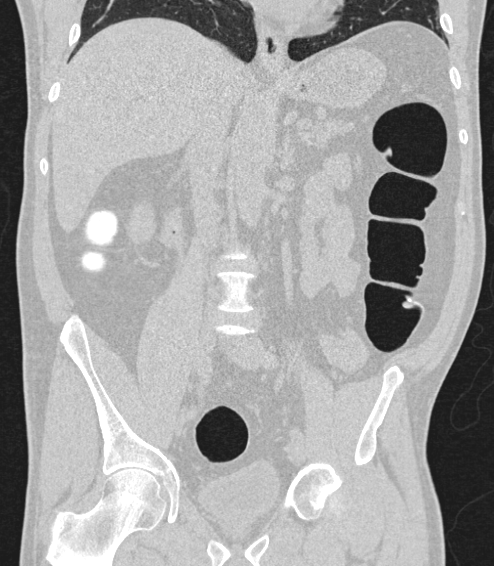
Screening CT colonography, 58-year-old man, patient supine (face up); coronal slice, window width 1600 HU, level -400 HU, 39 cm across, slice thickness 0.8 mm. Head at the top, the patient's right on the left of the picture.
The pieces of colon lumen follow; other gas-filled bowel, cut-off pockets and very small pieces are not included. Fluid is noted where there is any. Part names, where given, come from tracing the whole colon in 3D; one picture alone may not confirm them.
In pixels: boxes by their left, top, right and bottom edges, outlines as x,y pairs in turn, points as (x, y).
The open lumen of the colon shows in 7 places.
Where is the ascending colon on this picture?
On the patient's right, (l=83, t=253, r=102, b=269), 1.2 cm wide, filled with fluid, tagged (630 HU); on the patient's right, (l=84, t=207, r=117, b=246), 2.4 cm wide, fluid-filled, almost no gas, contrast-tagged, about 520 HU.
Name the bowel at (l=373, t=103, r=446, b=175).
Descending colon near the splenic flexure, 4.5 cm wide.
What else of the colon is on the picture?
Upper rectum or lowest sigmoid colon, (l=196, t=406, r=247, b=461), 3.9 cm wide.
Descending colon near the sigmoid colon, on the patient's left, (l=365, t=282, r=419, b=351), 3.5 cm wide.
Descending colon, on the patient's left, (l=368, t=220, r=424, b=286), 4.2 cm wide.
Descending colon, on the patient's left, (l=369, t=172, r=435, b=219), 3.4 cm wide.